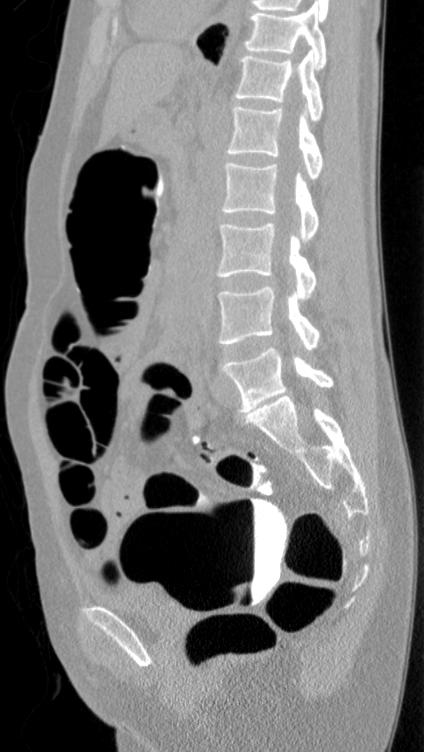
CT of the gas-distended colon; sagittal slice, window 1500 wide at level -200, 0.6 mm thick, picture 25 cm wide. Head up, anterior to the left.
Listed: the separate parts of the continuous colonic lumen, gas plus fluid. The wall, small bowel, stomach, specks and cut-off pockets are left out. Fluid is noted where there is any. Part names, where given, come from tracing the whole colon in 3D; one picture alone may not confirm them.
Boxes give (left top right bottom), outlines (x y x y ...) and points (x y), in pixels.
Position: supine (face up), as the fluid layers on the back side.
The plane lies 1 cm left of the midline. The open lumen of the colon shows in 6 places.
Transverse colon running into the hepatic flexure at (67 149 164 333): 4.9 cm wide, a little fluid, contrast-tagged, about 300 HU, up to 7 mm deep, fluid at (153 177 164 214). Ascending colon running into the cecum at (120 499 286 610): 5.1 cm wide, about 25% fluid, tagged (860 HU), up to 25 mm deep, fluid at (244 499 286 604). Rectum at (186 615 275 663): 2.2 cm wide. Sigmoid colon at outline (231 456 236 456 248 463 254 462 258 466 263 466 263 474 270 482 270 488 250 488 248 485 237 484 223 477 217 470 218 464): 1.6 cm wide, about 40% fluid, tagged bright, near 530 HU, up to 18 mm deep, fluid at (242 462 271 488). Rectosigmoid region at (267 582 332 630): 2.6 cm wide. Rectosigmoid region at (286 515 346 580): 2.7 cm wide, 5% of it is fluid, up to 5 mm deep, fluid at (339 548 346 578).